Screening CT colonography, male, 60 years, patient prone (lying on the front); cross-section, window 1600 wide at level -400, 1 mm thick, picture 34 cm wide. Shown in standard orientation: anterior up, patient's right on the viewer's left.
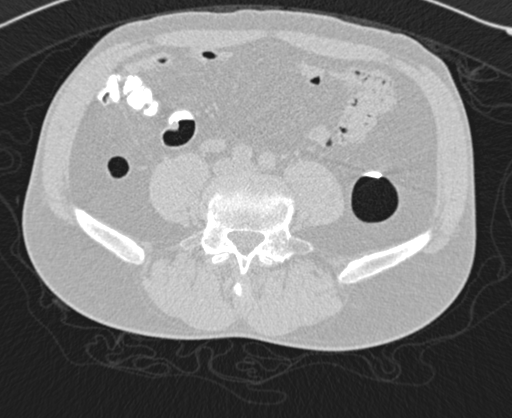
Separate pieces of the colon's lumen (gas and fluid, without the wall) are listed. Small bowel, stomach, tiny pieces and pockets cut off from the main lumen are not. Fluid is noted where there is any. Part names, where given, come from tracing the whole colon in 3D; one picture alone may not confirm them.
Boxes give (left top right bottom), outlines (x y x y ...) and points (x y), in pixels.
Height: about 1 cm below the top of the iliac crests. One piece of colon lumen.
1. Junction of the sigmoid and descending colon, on the patient's left: (352 172 397 221); 2.9 cm wide; about 5% fluid, contrast-tagged, about 1380 HU, up to 5 mm deep, fluid at (363 172 382 179).
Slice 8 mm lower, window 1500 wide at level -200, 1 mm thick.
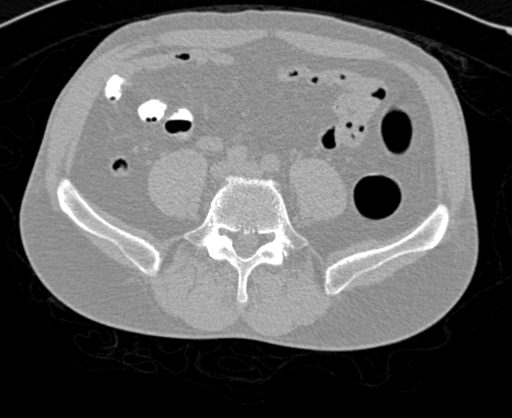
Colon lumen: 2 pieces.
1. Junction of the sigmoid and descending colon, on the patient's left: (354 176 400 218); 2.8 cm wide.
2. Sigmoid colon near the descending colon, on the patient's left: (382 111 410 152); 1.9 cm wide.
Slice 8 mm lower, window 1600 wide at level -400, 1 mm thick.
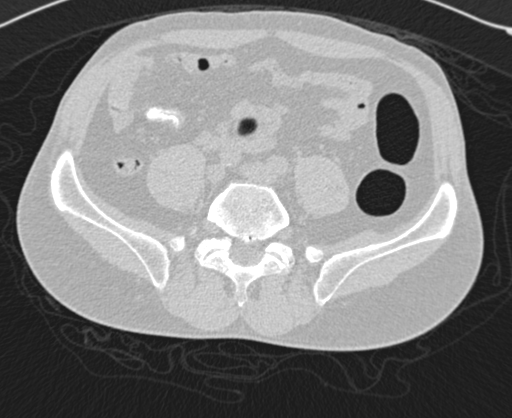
3 separate pieces of colon lumen.
1. Sigmoid colon, near the midline: (241 120 253 132); 0.7 cm wide.
2. Junction of the sigmoid and descending colon, on the patient's left: (357 170 404 215); 2.9 cm wide.
3. Sigmoid colon near the descending colon, on the patient's left: (377 94 418 164); 2.7 cm wide.